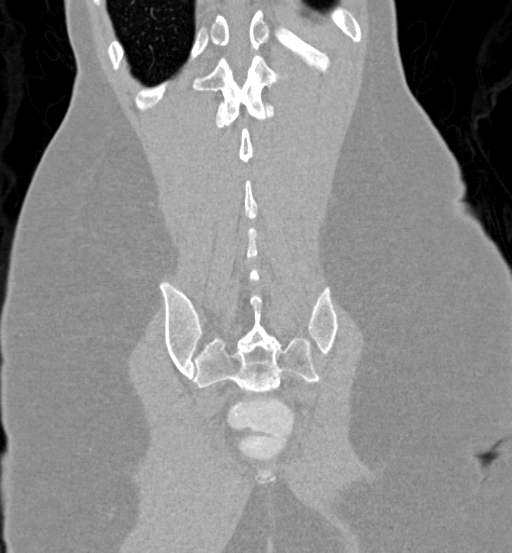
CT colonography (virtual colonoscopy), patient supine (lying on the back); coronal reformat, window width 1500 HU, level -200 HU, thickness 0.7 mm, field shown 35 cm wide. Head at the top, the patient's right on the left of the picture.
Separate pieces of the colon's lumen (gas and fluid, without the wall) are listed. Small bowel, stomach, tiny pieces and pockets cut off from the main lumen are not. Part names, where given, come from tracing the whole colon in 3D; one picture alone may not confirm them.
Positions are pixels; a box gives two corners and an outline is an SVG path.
The open lumen of the colon shows in one place.
1. Rectum near the sigmoid colon, near the midline: x1=227 y1=398 x2=297 y2=459; 2.3 cm wide; filled with fluid, contrast-tagged, about 250 HU.